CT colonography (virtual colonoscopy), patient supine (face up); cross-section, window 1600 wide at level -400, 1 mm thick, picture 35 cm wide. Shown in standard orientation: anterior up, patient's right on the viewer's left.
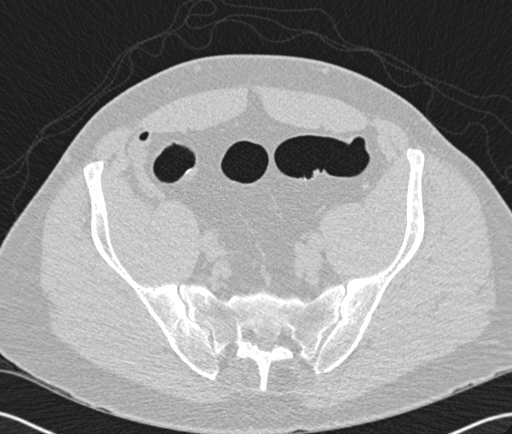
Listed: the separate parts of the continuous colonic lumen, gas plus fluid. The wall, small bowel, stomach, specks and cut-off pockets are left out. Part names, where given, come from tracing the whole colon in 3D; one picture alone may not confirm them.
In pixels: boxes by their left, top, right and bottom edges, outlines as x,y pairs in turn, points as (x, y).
The slice lies about 8 cm below the iliac crests. 3 separate pieces of colon lumen.
| Part | Side | Place | Width | Content |
| --- | --- | --- | --- | --- |
| sigmoid colon | on the patient's right | (l=154, t=144, r=194, b=181) | 2.0 cm | gas only |
| sigmoid colon | near the midline | (l=222, t=142, r=267, b=182) | 2.8 cm | gas-filled, no fluid |
| sigmoid colon | on the patient's left | (l=275, t=136, r=368, b=177) | 2.6 cm | no fluid |